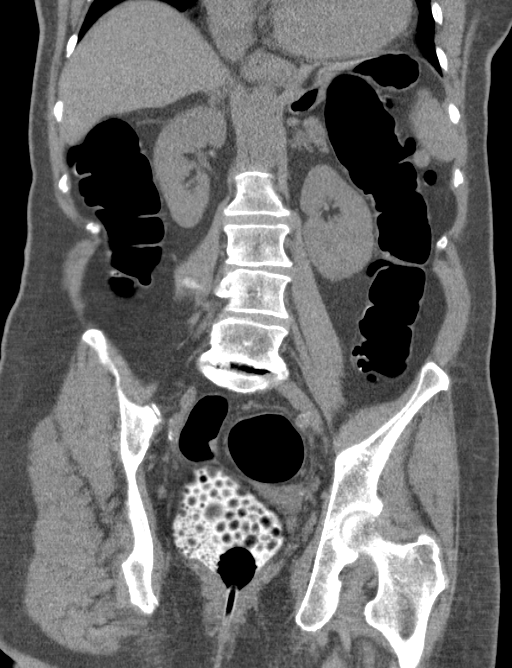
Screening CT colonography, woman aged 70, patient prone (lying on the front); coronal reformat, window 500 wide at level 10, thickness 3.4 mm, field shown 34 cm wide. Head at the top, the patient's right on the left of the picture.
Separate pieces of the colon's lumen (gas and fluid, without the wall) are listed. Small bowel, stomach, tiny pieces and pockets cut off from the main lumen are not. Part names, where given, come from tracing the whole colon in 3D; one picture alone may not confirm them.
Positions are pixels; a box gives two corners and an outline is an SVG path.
The open lumen of the colon shows in 7 places.
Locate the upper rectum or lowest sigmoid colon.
Near the midline, x1=230 y1=415 x2=301 y2=481, 4.2 cm wide, gas-filled, no fluid.
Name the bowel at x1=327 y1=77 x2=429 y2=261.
Descending colon near the left colic (splenic) flexure, 4.1 cm wide, no fluid.
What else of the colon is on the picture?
Hepatic flexure running into the ascending colon, on the patient's right, outline M108 121L122 122L130 129L136 138V152L147 161L158 208L131 215L129 219L157 218L162 233L156 241L116 245L98 213L107 209L101 203H88L82 192V180L92 177L93 172L78 171L79 161L70 160V153L83 146L96 127Z, 3.9 cm wide, gas only.
Ascending colon, on the patient's right, outline M146 248H157L158 254L156 261L146 271L148 283L145 284L142 283L138 275L120 270L116 265L115 253L118 249Z, 1.7 cm wide, gas only.
Rectum, x1=172 y1=475 x2=284 y2=564, 4.6 cm wide, filled with fluid, tagged bright, near 240 HU.
Rectum, x1=220 y1=548 x2=253 y2=586, 2.0 cm wide, gas, with bright residue at its wall.
Descending colon near the sigmoid colon, on the patient's left, x1=359 y1=267 x2=423 y2=374, 3.0 cm wide, no fluid.